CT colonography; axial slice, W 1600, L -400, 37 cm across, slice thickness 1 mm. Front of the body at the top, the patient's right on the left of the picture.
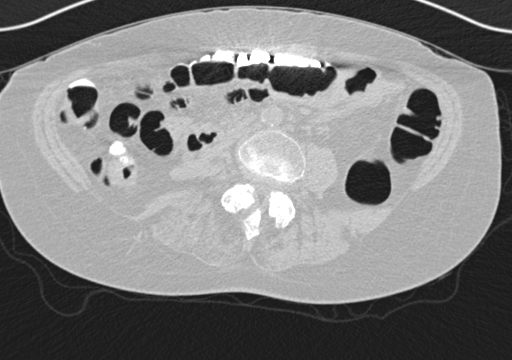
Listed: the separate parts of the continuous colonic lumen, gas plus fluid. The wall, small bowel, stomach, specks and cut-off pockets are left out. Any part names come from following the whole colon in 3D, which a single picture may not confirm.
Positions are pixels; a box gives two corners and an outline is an SVG path.
Position: prone (lying on the front), as the fluid layers on the anterior side.
Level: about 2 cm above the top of the iliac crests. 8 separate pieces of colon lumen.
1. Transverse colon near the hepatic flexure, on the patient's right: x1=68 y1=87 x2=96 y2=116; 1.6 cm wide; gas-filled; some tagged residue lies along the wall.
2. Ascending colon, on the patient's right: x1=91 y1=159 x2=100 y2=172; 0.6 cm wide; filled with gas.
3. Transverse colon, on the patient's right: x1=171 y1=66 x2=188 y2=85; 1.1 cm wide; gas-filled, no fluid.
4. Transverse colon, on the patient's right: x1=192 y1=51 x2=234 y2=84; 2.0 cm wide; about 30% fluid, tagged bright, near 1170 HU, up to 10 mm deep, fluid at x1=198 y1=51 x2=234 y2=64.
5. Transverse colon, near the midline: outline M255 49H261L268 55L282 54L296 59L299 57L317 61L324 75L328 67H332L335 74L326 87L312 94H291L277 90L268 75L262 81L239 76V55L244 53L247 57Z; 2.6 cm wide; fluid fills about 45%, tagged (1900 HU), up to 18 mm deep, fluid at x1=238 y1=49 x2=322 y2=73.
6. Descending colon, on the patient's left: x1=346 y1=161 x2=390 y2=203; 2.9 cm wide; gas-filled, no fluid.
7. Junction of the sigmoid and descending colon, on the patient's left: outline M395 128H399L408 133L421 137L425 141L429 142L431 144L429 151L415 157H403L402 161L397 160L394 157L391 143V138Z; 1.8 cm wide; gas-filled, no fluid.
8. Sigmoid colon near the descending colon, on the patient's left: outline M421 89L428 90L435 96L440 113L435 116V120L440 122L439 125L435 124L433 126L438 132L432 138L397 121L401 115H415L407 105L411 95Z; 1.9 cm wide; gas only.